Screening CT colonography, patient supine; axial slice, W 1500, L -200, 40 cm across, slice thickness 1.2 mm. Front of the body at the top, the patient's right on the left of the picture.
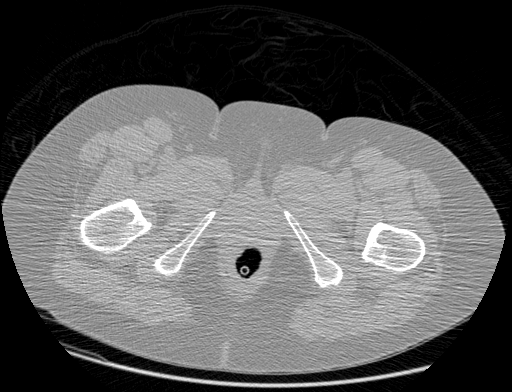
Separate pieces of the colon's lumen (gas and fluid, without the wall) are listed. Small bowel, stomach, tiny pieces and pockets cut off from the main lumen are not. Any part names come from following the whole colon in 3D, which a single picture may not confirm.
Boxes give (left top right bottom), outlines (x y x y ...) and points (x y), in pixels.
The slice lies about 19 cm below the top of the iliac crests. The open lumen of the colon shows in one place.
| Part | Side | Place | Width | Content |
| --- | --- | --- | --- | --- |
| rectum | near the midline | outline (247 249 253 249 257 251 259 253 258 254 260 256 260 259 257 268 255 268 255 270 247 276 248 277 245 277 243 276 246 276 250 272 249 267 243 264 239 267 239 272 236 263 240 262 237 260 238 258 241 257) | 1.4 cm | gas only |